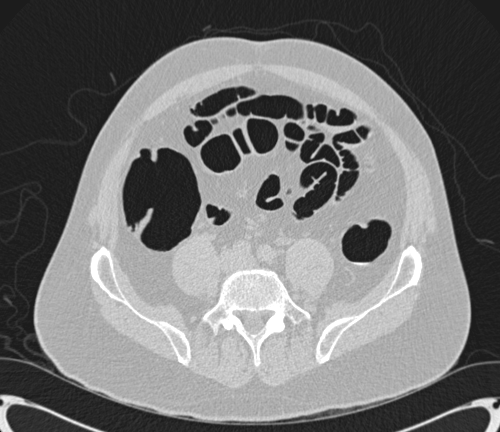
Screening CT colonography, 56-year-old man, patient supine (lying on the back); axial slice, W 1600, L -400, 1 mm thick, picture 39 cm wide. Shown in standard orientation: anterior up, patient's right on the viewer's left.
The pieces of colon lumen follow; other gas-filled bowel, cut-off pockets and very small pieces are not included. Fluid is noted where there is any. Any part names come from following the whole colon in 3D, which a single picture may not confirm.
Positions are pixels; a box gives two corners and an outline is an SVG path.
Level: about 3 cm below the top of the iliac crests. The open lumen of the colon shows in 5 places.
1. Cecum, on the patient's right: x1=123 y1=148 x2=200 y2=250; 4.2 cm wide.
2. Sigmoid colon, near the midline: x1=201 y1=135 x2=239 y2=171; 2.6 cm wide.
3. Sigmoid colon, near the midline: x1=233 y1=129 x2=249 y2=152; 0.6 cm wide.
4. Sigmoid colon, near the midline: x1=247 y1=119 x2=277 y2=152; 2.1 cm wide.
5. Junction of the sigmoid and descending colon, on the patient's left: x1=342 y1=220 x2=390 y2=261; 2.6 cm wide.